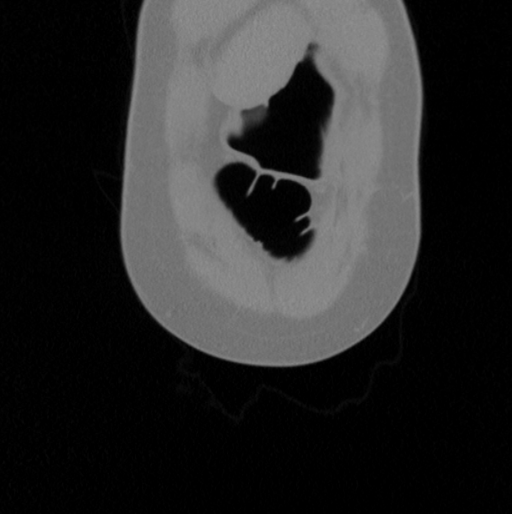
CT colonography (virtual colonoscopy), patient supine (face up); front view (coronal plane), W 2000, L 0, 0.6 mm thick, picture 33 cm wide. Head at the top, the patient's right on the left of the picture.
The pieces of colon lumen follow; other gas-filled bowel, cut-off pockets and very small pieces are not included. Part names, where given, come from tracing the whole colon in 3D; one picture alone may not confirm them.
In pixels: boxes by their left, top, right and bottom edges, outlines as x,y pairs in turn, points as (x, y).
The open lumen of the colon shows in one place.
Transverse colon, near the midline, at outline (235,163,254,172,246,197,260,176,272,178,272,190,280,180,304,187,309,196,308,209,293,221,306,218,307,225,298,235,310,232,310,236,296,254,275,255,266,249,264,242,255,239,223,199,217,177,223,168): 3.2 cm wide, gas only.